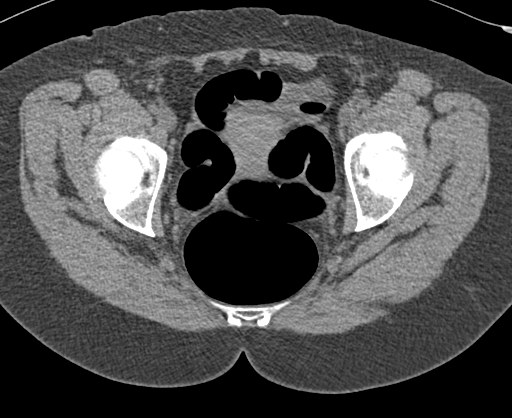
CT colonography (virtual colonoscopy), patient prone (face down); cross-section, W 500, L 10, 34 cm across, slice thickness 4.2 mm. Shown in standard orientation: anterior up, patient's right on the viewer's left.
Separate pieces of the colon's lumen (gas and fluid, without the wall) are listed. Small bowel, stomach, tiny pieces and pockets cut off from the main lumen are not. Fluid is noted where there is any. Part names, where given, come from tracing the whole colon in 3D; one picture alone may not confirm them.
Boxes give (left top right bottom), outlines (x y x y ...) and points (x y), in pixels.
The slice lies about 12 cm below the iliac crests. Colon lumen: one piece.
1. Loop of colon, across the midline: (185 214 316 303); 5.5 cm wide.